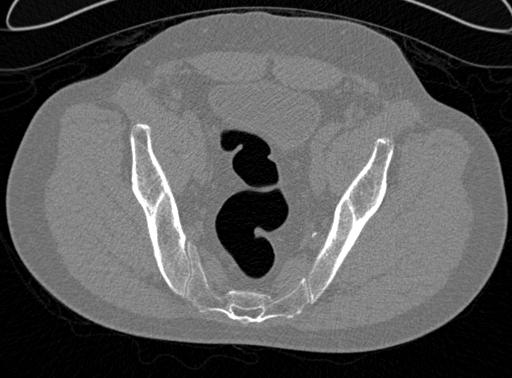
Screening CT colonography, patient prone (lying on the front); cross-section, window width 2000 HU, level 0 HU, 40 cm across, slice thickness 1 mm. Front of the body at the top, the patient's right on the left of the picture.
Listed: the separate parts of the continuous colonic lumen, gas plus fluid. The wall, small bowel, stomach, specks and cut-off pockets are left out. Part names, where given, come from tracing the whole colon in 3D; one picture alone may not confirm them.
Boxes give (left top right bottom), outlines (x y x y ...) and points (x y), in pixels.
The slice lies about 10 cm below the iliac crests. The open lumen of the colon shows in 2 places.
Rectum near the sigmoid colon, near the midline, at outline (274 190 282 195 287 213 282 223 273 229 267 230 259 225 253 228 254 239 263 238 269 243 273 260 263 275 251 276 221 242 216 229 217 216 225 202 235 194): 3.0 cm wide, filled with gas. Sigmoid colon, near the midline, at outline (229 131 244 132 265 142 269 148 266 158 275 165 277 174 275 182 250 185 235 171 233 159 244 145 239 143 232 149 225 149 221 143 222 134): 2.6 cm wide, no fluid.
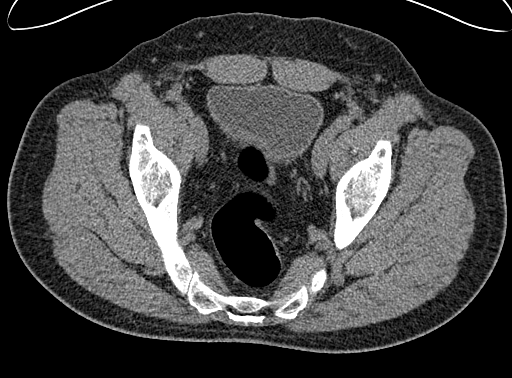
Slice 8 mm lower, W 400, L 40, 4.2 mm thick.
The open lumen of the colon shows in 2 places.
Rectum near the sigmoid colon, near the midline, at outline (248 196 258 200 259 209 251 220 265 235 278 263 274 276 262 284 251 284 232 269 213 234 216 215 236 199): 3.7 cm wide, no fluid. Sigmoid colon, near the midline, at (242 153 262 175): 1.4 cm wide, gas only.
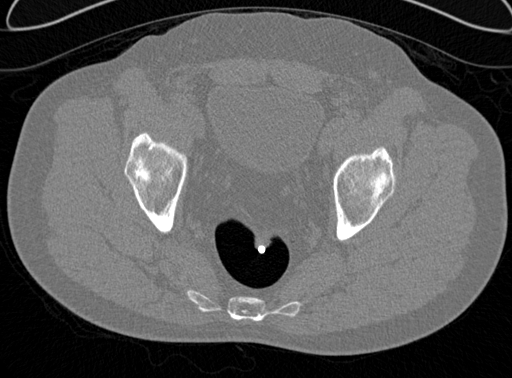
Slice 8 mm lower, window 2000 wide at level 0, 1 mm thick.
The open lumen of the colon shows in one place.
Rectum, near the midline, at outline (231 220 252 233 253 247 259 254 265 252 274 238 280 239 285 245 288 252 286 267 271 284 263 287 244 284 234 278 223 264 215 233 220 224): 2.8 cm wide, gas-filled; some tagged residue lies along the wall.